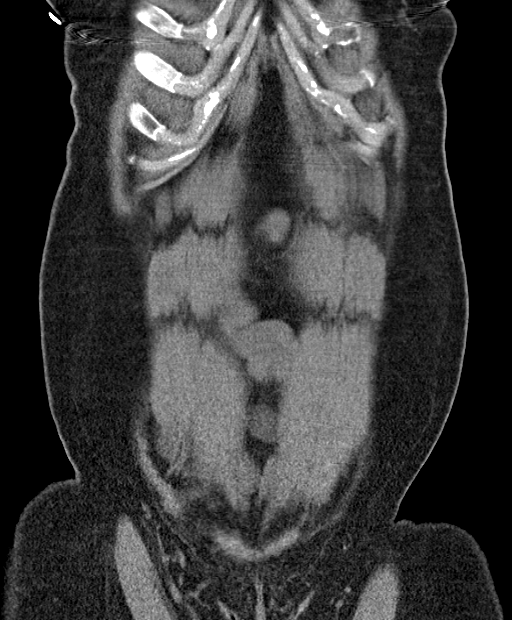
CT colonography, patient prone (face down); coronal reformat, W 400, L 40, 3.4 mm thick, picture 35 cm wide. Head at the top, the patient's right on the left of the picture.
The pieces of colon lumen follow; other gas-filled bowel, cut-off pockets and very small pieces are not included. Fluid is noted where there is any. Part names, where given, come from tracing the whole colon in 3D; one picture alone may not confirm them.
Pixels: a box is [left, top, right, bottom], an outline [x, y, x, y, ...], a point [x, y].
Colon lumen: one piece.
1. Loop of colon, near the midline: outline [275, 214, 284, 214, 288, 219, 287, 229, 279, 236, 279, 242, 277, 244, 272, 243, 269, 240, 270, 236, 263, 227, 263, 223, 272, 218]; 1.3 cm wide; fluid-filled, almost no gas, untagged (50 HU).